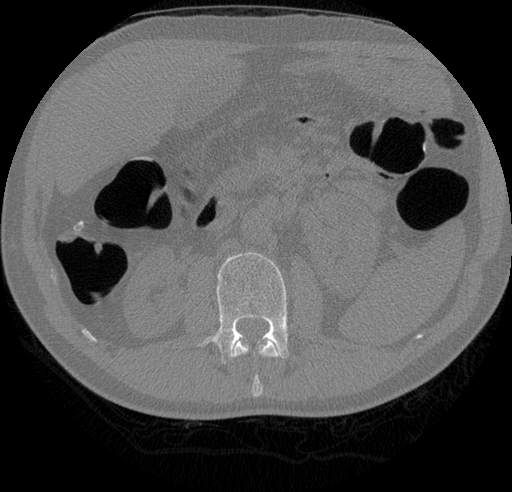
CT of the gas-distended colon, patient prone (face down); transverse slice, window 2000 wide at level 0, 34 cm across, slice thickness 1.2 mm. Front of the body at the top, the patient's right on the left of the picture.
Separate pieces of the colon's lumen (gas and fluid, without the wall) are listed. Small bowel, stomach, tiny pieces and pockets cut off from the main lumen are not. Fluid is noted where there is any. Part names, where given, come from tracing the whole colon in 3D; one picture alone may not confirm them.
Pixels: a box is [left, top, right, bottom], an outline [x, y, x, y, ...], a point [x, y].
The slice lies about 8 cm above the top of the iliac crests. 5 separate pieces of colon lumen.
1. Ascending colon near the right colic (hepatic) flexure, on the patient's right: outline [77, 238, 92, 244, 97, 256, 103, 250, 104, 244, 118, 246, 125, 256, 126, 267, 117, 282, 109, 286, 105, 294, 102, 291, 89, 291, 92, 301, 90, 303, 82, 302, 74, 292, 56, 251, 57, 242, 69, 244]; 2.5 cm wide.
2. Transverse colon near the right colic (hepatic) flexure, on the patient's right: [95, 161, 171, 227]; 3.0 cm wide.
3. Transverse colon, on the patient's left: [350, 123, 371, 156]; 1.3 cm wide.
4. Transverse colon, on the patient's left: [370, 118, 423, 172]; 2.9 cm wide.
5. Descending colon, on the patient's left: [397, 168, 467, 229]; 3.6 cm wide.
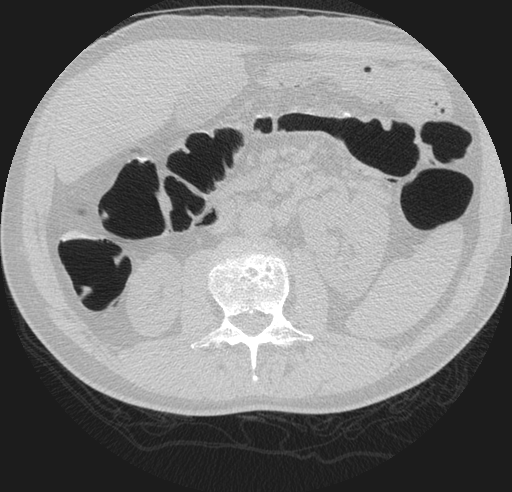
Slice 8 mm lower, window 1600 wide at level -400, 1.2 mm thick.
Colon lumen: 7 pieces.
1. Ascending colon near the right colic (hepatic) flexure, on the patient's right: outline [70, 232, 78, 232, 85, 238, 97, 237, 101, 243, 105, 239, 107, 243, 118, 246, 120, 250, 111, 256, 116, 268, 124, 258, 129, 260, 130, 270, 123, 288, 101, 309, 92, 309, 83, 303, 93, 289, 90, 285, 81, 284, 78, 293, 61, 259, 59, 245]; 3.1 cm wide; about 5% fluid, about 110 HU, up to 7 mm deep, fluid at [62, 232, 98, 242].
2. Transverse colon, on the patient's right: [99, 160, 163, 238]; 3.3 cm wide.
3. Transverse colon, on the patient's right: outline [169, 176, 173, 177, 177, 182, 182, 183, 192, 195, 203, 200, 202, 206, 195, 213, 193, 213, 187, 205, 184, 206, 186, 214, 191, 219, 187, 227, 183, 227, 181, 230, 174, 230, 172, 223, 171, 212, 174, 207, 171, 196, 165, 188, 165, 181]; 1.3 cm wide.
4. Transverse colon, on the patient's right: outline [230, 129, 235, 131, 240, 141, 239, 144, 235, 142, 236, 147, 233, 146, 230, 151, 232, 162, 229, 166, 225, 159, 221, 158, 223, 174, 217, 179, 212, 177, 211, 188, 209, 185, 205, 191, 201, 190, 167, 166, 173, 153, 191, 152, 186, 145, 190, 135, 202, 133, 213, 139, 218, 130, 227, 132]; 2.2 cm wide.
5. Transverse colon, near the midline: [255, 119, 271, 132]; 0.6 cm wide.
6. Transverse colon, on the patient's left: outline [291, 114, 331, 118, 337, 122, 351, 118, 364, 124, 376, 120, 388, 132, 394, 122, 400, 126, 405, 124, 413, 129, 412, 143, 418, 153, 415, 164, 403, 175, 387, 173, 353, 155, 340, 135, 321, 129, 287, 130, 280, 127, 278, 121]; 2.8 cm wide.
7. Descending colon, on the patient's left: [401, 169, 472, 229]; 3.5 cm wide.
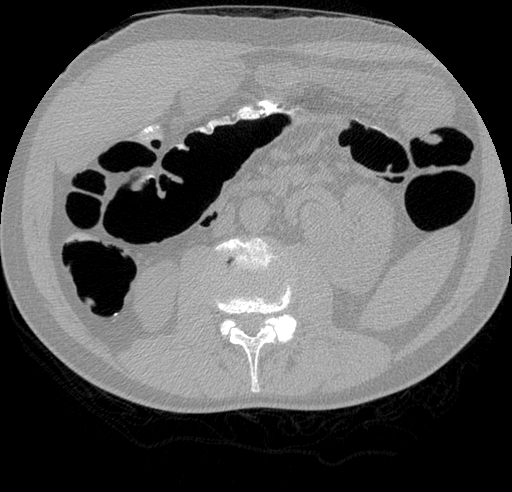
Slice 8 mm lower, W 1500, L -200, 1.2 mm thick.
Colon lumen: 7 pieces.
1. Ascending colon near the right colic (hepatic) flexure, on the patient's right: outline [83, 237, 89, 237, 106, 248, 111, 246, 121, 250, 118, 251, 120, 255, 130, 258, 135, 266, 122, 304, 112, 314, 102, 315, 92, 310, 96, 302, 87, 295, 81, 298, 71, 263, 64, 263, 64, 246, 70, 245, 71, 240]; 3.5 cm wide; almost all gas.
2. Upper cecum or lowest ascending colon, on the patient's right: [66, 193, 100, 227]; 2.1 cm wide.
3. Upper cecum or lowest ascending colon, on the patient's right: [73, 170, 104, 194]; 1.4 cm wide.
4. Cecum near the ascending colon, on the patient's right: [99, 142, 155, 171]; 1.9 cm wide.
5. Transverse colon, on the patient's right: outline [248, 106, 255, 108, 256, 122, 277, 114, 288, 121, 272, 139, 255, 147, 234, 174, 221, 183, 216, 197, 196, 220, 159, 241, 135, 243, 107, 231, 103, 223, 105, 212, 121, 187, 127, 185, 138, 192, 153, 179, 156, 195, 164, 199, 167, 191, 161, 187, 160, 176, 178, 184, 184, 182, 180, 175, 163, 167, 165, 155, 174, 148, 189, 151, 185, 139, 194, 129, 212, 120, 234, 118, 241, 108]; 3.6 cm wide; 5% of it is fluid, contrast-tagged, about 320 HU, fluid at [193, 106, 255, 135].
6. Transverse colon, on the patient's left: outline [356, 123, 363, 126, 362, 128, 368, 133, 370, 130, 376, 131, 389, 140, 397, 142, 403, 149, 408, 162, 406, 168, 402, 171, 392, 171, 393, 164, 390, 162, 381, 171, 357, 161, 351, 152, 351, 145, 349, 143, 340, 144, 339, 139, 344, 131, 351, 129]; 2.3 cm wide.
7. Descending colon, on the patient's left: [405, 171, 474, 230]; 3.5 cm wide.